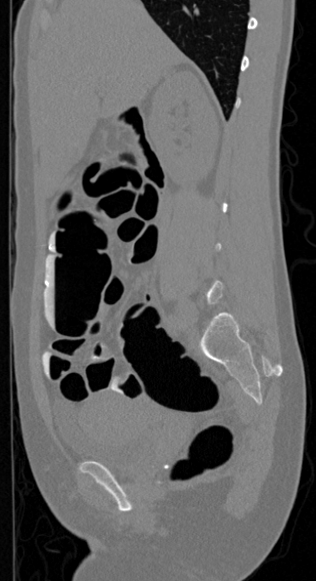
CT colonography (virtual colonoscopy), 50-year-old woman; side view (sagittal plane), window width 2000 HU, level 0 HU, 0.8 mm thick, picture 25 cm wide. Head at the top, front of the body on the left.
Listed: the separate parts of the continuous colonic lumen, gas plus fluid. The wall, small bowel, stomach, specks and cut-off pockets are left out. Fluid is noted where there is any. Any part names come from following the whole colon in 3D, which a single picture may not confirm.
Boxes give (left top right bottom), outlines (x y x y ...) and points (x y), in pixels.
Patient prone (lying on the front): fluid settles along the front wall.
The plane lies 4 cm right of the midline. Colon lumen: 3 pieces.
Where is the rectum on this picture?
Outline (211 426 224 427 231 434 231 451 228 458 213 467 204 468 189 478 172 479 171 474 174 466 180 460 190 458 189 452 193 441 200 432), 2.9 cm wide.
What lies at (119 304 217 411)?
Sigmoid colon near the rectum, 3.9 cm wide, a trace of fluid.
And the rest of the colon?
Transverse colon, (44 212 110 335), 4.8 cm wide, 15% of it is fluid, contrast-tagged, about 480 HU, up to 11 mm deep, fluid at (44 233 57 328).